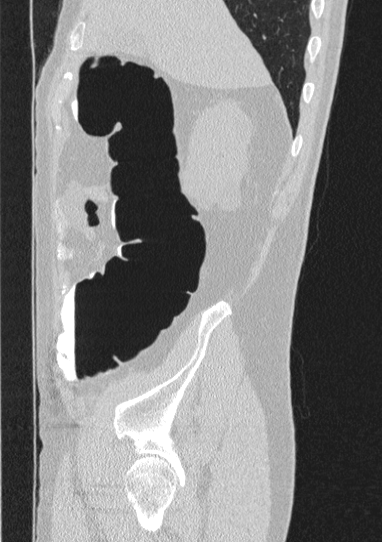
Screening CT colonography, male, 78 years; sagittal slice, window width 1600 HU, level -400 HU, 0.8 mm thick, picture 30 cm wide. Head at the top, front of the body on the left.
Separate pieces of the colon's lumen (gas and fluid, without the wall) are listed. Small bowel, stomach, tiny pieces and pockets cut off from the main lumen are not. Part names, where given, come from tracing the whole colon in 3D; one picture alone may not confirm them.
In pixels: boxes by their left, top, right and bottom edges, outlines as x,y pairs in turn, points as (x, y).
Patient prone: fluid settles along the anterior wall.
The plane lies 9 cm right of the midline. Colon lumen: one piece.
Colon at outline (105,56,114,56,122,67,132,62,150,69,168,88,179,191,196,211,190,217,202,227,204,254,195,290,185,291,184,308,151,343,124,361,113,354,114,367,72,379,57,360,57,338,64,331,61,291,97,273,103,276,113,257,129,259,118,254,119,246,143,241,123,241,112,224,113,201,119,197,111,178,119,163,109,153,109,138,122,123,95,135,79,122,81,67,91,57,94,69): 6.5 cm wide, fluid fills about 5%, tagged bright, near 660 HU, up to 17 mm deep, fluid at (l=111, t=201, r=116, b=226), (l=117, t=246, r=122, b=255) and (l=56, t=285, r=77, b=379).